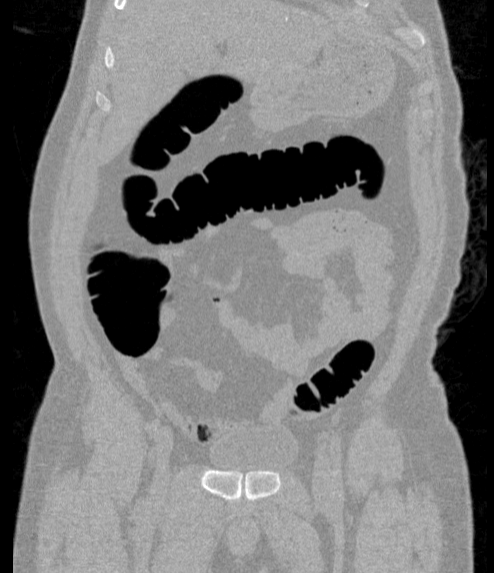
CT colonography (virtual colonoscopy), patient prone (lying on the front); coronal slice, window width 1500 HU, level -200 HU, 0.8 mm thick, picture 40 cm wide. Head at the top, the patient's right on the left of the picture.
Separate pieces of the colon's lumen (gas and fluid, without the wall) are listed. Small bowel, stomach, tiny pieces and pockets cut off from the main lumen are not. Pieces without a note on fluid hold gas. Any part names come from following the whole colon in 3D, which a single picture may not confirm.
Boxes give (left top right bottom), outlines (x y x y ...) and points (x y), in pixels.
4 separate pieces of colon lumen.
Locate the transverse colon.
Across the midline, outline (339 137 368 145 380 160 381 182 372 197 359 187 367 181 357 168 353 184 336 183 327 197 320 193 303 201 300 196 299 203 281 209 274 203 261 211 240 206 231 217 207 221 178 242 153 243 130 224 124 185 131 177 154 183 155 196 144 214 154 218 166 199 178 211 177 186 194 175 207 184 204 170 221 156 244 153 260 160 266 151 289 148 302 154 306 144 325 149), 4.2 cm wide; on the patient's right, outline (216 76 238 82 241 93 225 108 219 108 206 133 190 137 184 153 161 168 145 168 133 162 136 142 156 115 189 84), 3.6 cm wide, almost all gas.
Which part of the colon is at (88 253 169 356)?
Cecum near the ascending colon, 4.9 cm wide.
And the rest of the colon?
Sigmoid colon, on the patient's left, outline (358 340 370 344 373 350 367 369 361 368 360 377 351 379 353 385 347 392 343 395 337 394 334 402 327 402 327 406 320 402 318 410 300 407 295 402 298 386 306 384 319 401 321 394 311 379 322 369 333 374 334 370 330 364 332 360 345 346), 2.3 cm wide.